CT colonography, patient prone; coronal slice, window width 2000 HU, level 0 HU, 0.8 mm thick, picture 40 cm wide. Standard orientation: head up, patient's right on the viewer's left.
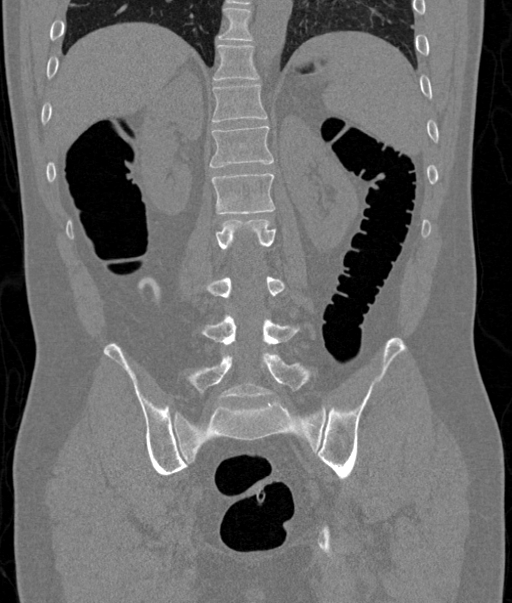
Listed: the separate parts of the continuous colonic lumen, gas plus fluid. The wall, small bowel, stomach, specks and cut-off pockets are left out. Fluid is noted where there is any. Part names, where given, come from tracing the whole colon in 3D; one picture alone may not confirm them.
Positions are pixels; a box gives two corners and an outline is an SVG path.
Colon lumen: 6 pieces.
1. Hepatic flexure running into the ascending colon, on the patient's right: x1=65 y1=121 x2=146 y2=259; 4.8 cm wide.
2. Ascending colon near the cecum, on the patient's right: x1=109 y1=262 x2=139 y2=273; 0.8 cm wide.
3. Rectum, near the midline: x1=215 y1=456 x2=270 y2=495; 2.7 cm wide.
4. Rectum, near the midline: x1=220 y1=482 x2=293 y2=551; 3.7 cm wide.
5. Descending colon, on the patient's left: outline M331 118L341 120L344 124L331 139L325 140L322 135L321 128L324 122Z; 1.3 cm wide.
6. Descending colon, on the patient's left: outline M351 128L382 143V152L391 147L398 158L407 157L415 186L399 253L361 314L357 352L342 361L325 345L324 314L335 294L349 297L337 289L338 278L351 276L344 259L361 250L352 246L354 236L367 233L361 224L369 219L364 215L371 207L369 188L379 189L376 182L386 177L381 171L365 179V168L357 175L341 162L332 145Z; 3.0 cm wide.